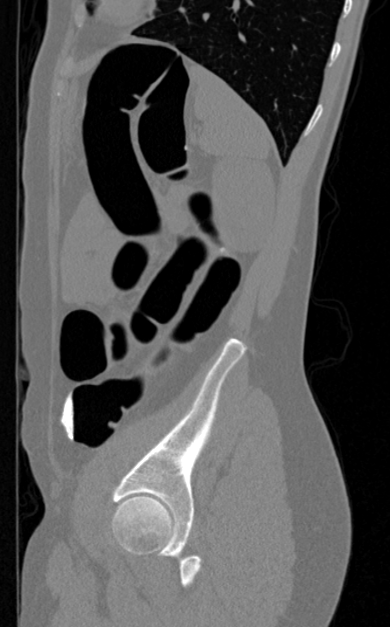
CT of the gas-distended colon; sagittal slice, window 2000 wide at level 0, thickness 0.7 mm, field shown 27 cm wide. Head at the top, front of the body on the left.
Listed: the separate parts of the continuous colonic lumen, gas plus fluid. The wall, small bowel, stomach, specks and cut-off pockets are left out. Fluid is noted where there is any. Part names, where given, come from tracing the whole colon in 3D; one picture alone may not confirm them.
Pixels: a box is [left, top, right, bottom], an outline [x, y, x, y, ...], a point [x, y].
Patient prone (lying on the front): fluid settles along the anterior wall.
The plane lies 7 cm left of the midline. Colon lumen: 8 pieces.
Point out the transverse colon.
[60, 310, 106, 380], 3.0 cm wide; stretch from the descending colon to the transverse colon, [83, 44, 188, 234], 3.4 cm wide; [111, 325, 125, 358], 0.9 cm wide.
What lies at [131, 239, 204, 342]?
Sigmoid colon, 2.4 cm wide.
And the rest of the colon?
Sigmoid colon near the descending colon, outline [135, 379, 140, 384, 139, 397, 129, 406, 119, 407, 121, 414, 116, 421, 107, 421, 106, 425, 112, 432, 100, 444, 90, 446, 70, 438, 62, 416, 68, 395, 73, 394, 75, 388, 82, 385, 98, 386, 108, 380], 3.1 cm wide, 10% of it is fluid, tagged (1140 HU), up to 9 mm deep, fluid at [62, 395, 74, 438].
Sigmoid colon, [113, 242, 146, 288], 2.0 cm wide.
Descending colon, outline [224, 257, 238, 264, 239, 279, 235, 288, 205, 330, 196, 331, 191, 338, 179, 341, 174, 337, 175, 330, 213, 264], 2.1 cm wide.
Descending colon, outline [196, 194, 206, 195, 209, 201, 210, 212, 208, 220, 213, 228, 212, 233, 207, 232, 203, 228, 201, 222, 192, 211, 190, 201, 191, 198], 1.3 cm wide.